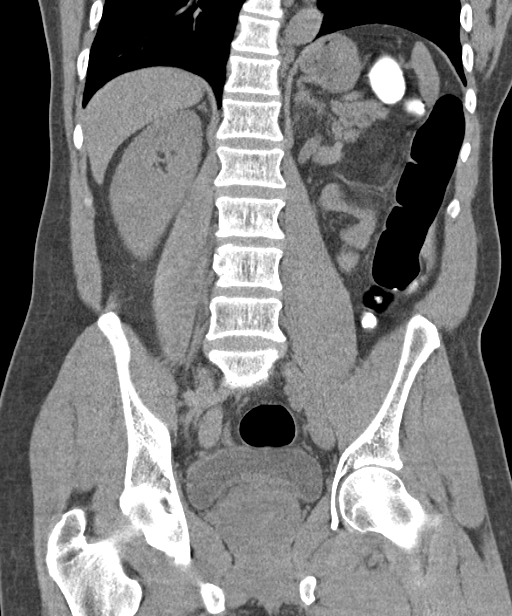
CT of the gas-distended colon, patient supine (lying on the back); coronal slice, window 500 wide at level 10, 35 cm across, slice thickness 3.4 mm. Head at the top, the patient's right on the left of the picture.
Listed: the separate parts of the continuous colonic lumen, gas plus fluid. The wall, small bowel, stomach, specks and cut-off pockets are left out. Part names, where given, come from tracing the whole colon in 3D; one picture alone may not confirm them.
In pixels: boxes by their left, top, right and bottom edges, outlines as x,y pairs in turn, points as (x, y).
3 separate pieces of colon lumen.
1. Rectosigmoid region, near the midline: (l=241, t=406, r=293, b=445); 2.5 cm wide; gas-filled, no fluid.
2. Descending colon running into the left colic (splenic) flexure, on the patient's left: (l=371, t=60, r=402, b=102); 2.0 cm wide; fluid-filled, almost no gas, tagged bright, near 1030 HU.
3. Descending colon, on the patient's left: outline (447,96,460,103,463,131,440,202,416,255,418,271,400,288,380,284,374,277,379,241,390,229,387,224,394,208,407,207,397,198,407,165,421,165,412,156,415,137,436,104); 3.0 cm wide; filled with gas.